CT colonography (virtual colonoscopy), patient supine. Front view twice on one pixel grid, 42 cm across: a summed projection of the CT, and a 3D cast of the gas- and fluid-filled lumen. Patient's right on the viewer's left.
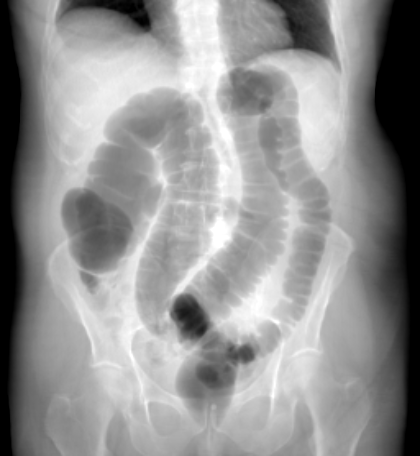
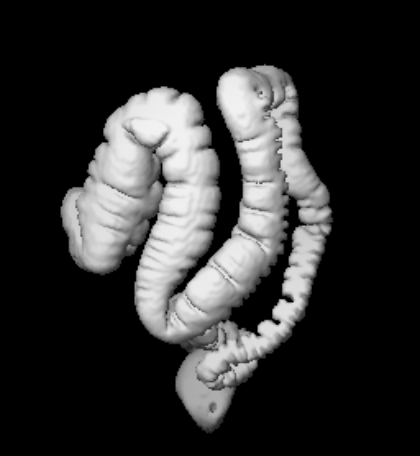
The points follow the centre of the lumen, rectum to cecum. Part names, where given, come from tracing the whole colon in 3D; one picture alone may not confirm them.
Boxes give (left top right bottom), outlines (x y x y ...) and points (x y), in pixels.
Rectum: (204 423), (206 385), (218 359), (212 348).
Rectosigmoid region: (212 348), (191 331), (187 314).
Sigmoid colon: (187 314), (183 306), (200 332), (215 338), (247 346), (239 356), (246 368), (211 379), (226 356), (262 345), (288 316), (299 292).
Sigmoid-descending junction: (299 292), (306 258), (317 230), (317 212).
Descending colon: (317 212), (303 183), (283 151), (279 119), (279 94).
Splenic flexure: (279 94), (256 88), (249 92).
Transverse colon: (249 92), (236 93), (250 126), (260 162), (265 199), (262 238), (239 268), (212 297), (185 325), (155 319), (157 279), (177 246), (190 210), (194 172), (180 135).
Right colic (hepatic) flexure: (180 135), (148 117), (132 135).
Ascending colon: (132 135), (123 172), (118 209), (116 220).
Upper cecum or lowest ascending colon: (116 220), (102 248).
Cecum: (102 248), (91 226), (87 219).
Centerline length 173 cm. Lumen volume: 2,390 mL gas, under 10 mL fluid. The lumen is widest in the ascending colon (5.3 cm). Above the iliac crests, the splenic flexure rises 13 cm and the hepatic flexure 9 cm. The transverse colon dips 12 cm below the iliac crests.